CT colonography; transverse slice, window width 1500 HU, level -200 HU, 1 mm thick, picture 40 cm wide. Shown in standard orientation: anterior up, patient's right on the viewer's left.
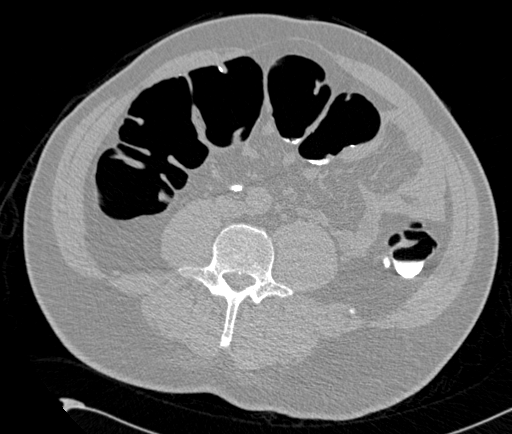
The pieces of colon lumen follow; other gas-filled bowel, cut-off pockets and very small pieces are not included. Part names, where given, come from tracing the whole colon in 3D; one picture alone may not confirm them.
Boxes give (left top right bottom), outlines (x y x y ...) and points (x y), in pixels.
The fluid lies against the posterior wall of the bowel, so the patient is supine.
Level: about 1 cm above the top of the iliac crests. Colon lumen: 4 pieces.
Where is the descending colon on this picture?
On the patient's left, outline (405 231 424 232 435 242 435 246 431 246 430 252 423 259 421 269 412 277 408 278 397 271 392 261 394 252 411 248 420 240 417 238 407 238), 2.1 cm wide, 40% of it is fluid, contrast-tagged, about 1520 HU, up to 16 mm deep, fluid at (392 258 423 278).
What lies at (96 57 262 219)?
Stretch from the ascending colon to the cecum, 4.4 cm wide, gas only.
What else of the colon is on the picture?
Transverse colon, on the patient's left, (268 55 330 137), 3.5 cm wide, filled with gas.
Transverse colon, on the patient's left, outline (343 93 345 101 352 94 364 97 378 114 378 128 368 140 345 145 335 154 331 153 327 162 311 163 300 154 299 146 315 131 335 99), 3.4 cm wide, 5% of it is fluid, tagged (590 HU), up to 9 mm deep, fluid at (308 153 330 164).